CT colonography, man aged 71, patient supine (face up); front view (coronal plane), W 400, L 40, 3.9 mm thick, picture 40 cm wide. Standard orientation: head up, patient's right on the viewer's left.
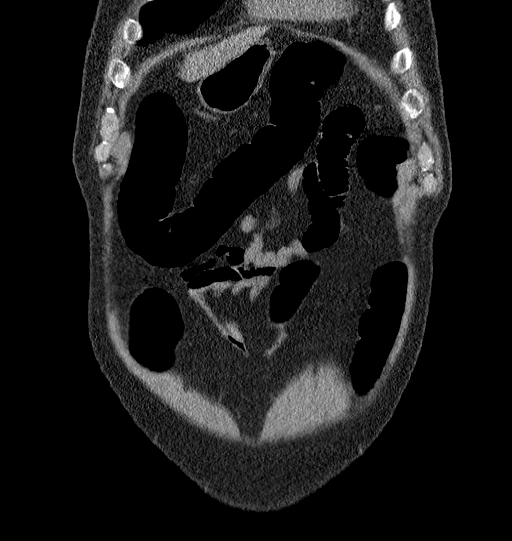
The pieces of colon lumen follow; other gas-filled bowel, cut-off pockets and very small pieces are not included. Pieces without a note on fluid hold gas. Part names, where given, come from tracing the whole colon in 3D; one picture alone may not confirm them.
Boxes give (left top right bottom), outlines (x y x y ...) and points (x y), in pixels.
Colon lumen: 5 pieces.
| Part | Side | Place | Width |
| --- | --- | --- | --- |
| transverse colon near the hepatic flexure | across the midline | outline (294 43 306 47 322 44 342 58 335 81 325 87 314 77 307 82 321 92 316 100 316 126 306 147 207 247 178 264 150 262 128 245 119 215 122 185 133 157 142 106 155 96 168 97 185 126 185 147 177 178 171 185 171 205 165 215 155 220 161 223 167 219 165 232 170 236 175 230 175 215 185 215 196 207 195 201 214 179 218 166 245 145 251 145 260 131 278 127 272 121 272 75 284 52) | 4.0 cm |
| cecum | on the patient's right | (133 290 178 365) | 3.2 cm |
| sigmoid colon | near the midline | outline (293 266 304 266 312 272 307 286 294 306 285 316 281 317 275 313 275 297 279 288 283 285 284 273) | 2.0 cm |
| junction of the sigmoid and descending colon | on the patient's left | outline (395 263 403 266 405 276 397 327 377 374 367 386 361 386 357 384 353 371 357 347 363 338 361 320 372 308 370 301 376 276 382 268) | 2.8 cm |
| descending colon | on the patient's left | (360 138 404 193) | 2.6 cm |